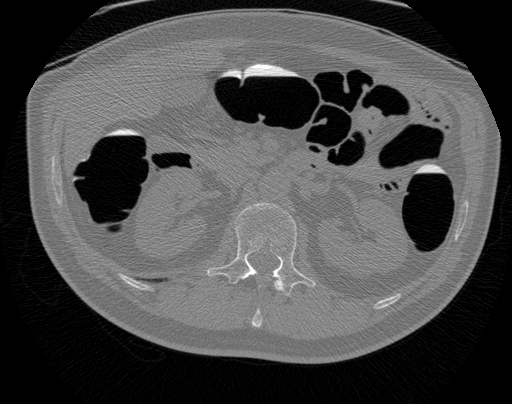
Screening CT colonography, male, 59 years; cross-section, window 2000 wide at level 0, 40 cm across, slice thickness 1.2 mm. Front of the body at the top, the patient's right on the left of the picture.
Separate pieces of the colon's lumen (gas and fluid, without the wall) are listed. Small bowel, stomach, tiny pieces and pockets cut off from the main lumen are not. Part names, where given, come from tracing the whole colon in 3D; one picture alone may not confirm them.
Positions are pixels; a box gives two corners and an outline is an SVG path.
Position: prone (lying on the front), as the fluid layers on the front side.
Height: about 11 cm above the top of the iliac crests. The open lumen of the colon shows in 3 places.
1. Hepatic flexure, on the patient's right: x1=75 y1=129 x2=147 y2=222; 4.4 cm wide; about 5% fluid, tagged bright, near 690 HU, up to 6 mm deep, fluid at x1=105 y1=129 x2=139 y2=136.
2. Transverse colon, across the midline: x1=215 y1=64 x2=318 y2=128; 4.1 cm wide; about 15% fluid, tagged bright, near 760 HU, up to 12 mm deep, fluid at x1=221 y1=64 x2=298 y2=79.
3. Descending colon, on the patient's left: x1=402 y1=165 x2=453 y2=250; 3.9 cm wide; 5% of it is fluid, tagged bright, near 690 HU, up to 8 mm deep, fluid at x1=416 y1=165 x2=444 y2=174.